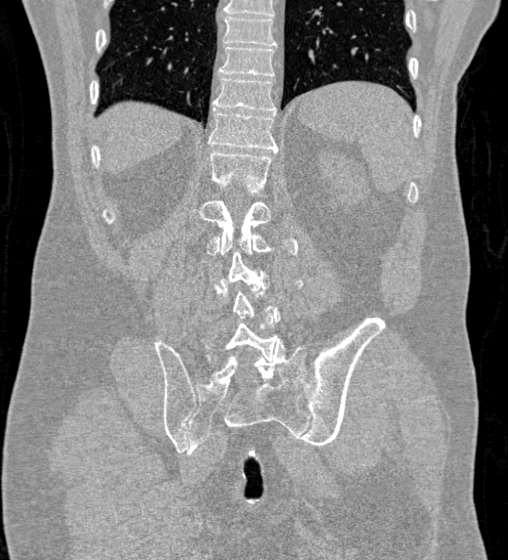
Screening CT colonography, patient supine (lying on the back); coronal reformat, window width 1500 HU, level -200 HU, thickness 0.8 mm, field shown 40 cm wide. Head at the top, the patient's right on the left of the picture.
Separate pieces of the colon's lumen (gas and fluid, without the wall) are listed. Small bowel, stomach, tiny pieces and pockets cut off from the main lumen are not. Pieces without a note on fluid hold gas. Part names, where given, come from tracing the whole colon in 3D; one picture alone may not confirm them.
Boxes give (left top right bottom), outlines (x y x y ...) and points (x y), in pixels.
The open lumen of the colon shows in one place.
1. Rectum, near the midline: (245 458 262 502); 1.3 cm wide; gas, with bright residue at its wall.